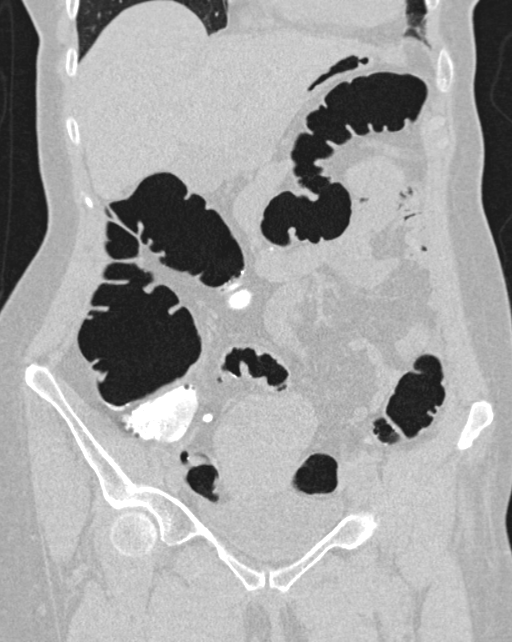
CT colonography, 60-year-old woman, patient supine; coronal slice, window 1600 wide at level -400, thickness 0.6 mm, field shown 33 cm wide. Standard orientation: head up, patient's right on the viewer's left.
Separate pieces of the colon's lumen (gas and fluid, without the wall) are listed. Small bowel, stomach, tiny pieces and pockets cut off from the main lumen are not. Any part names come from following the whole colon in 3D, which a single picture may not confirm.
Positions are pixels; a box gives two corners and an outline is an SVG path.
Colon lumen: 11 pieces.
1. Stretch from the ascending colon to the cecum, on the patient's right: outline M112 264L134 265L147 272L151 279L141 287L145 294H151L158 286L173 292L177 303L169 306L167 313L171 316L184 307L200 345L199 354L182 375L120 405L104 399L99 383L105 380L108 371L93 367L101 358L88 360L78 339L83 322L94 318L90 311L107 312L110 308L92 304L99 287L126 285L130 281L106 278L105 272Z; 5.4 cm wide; gas, with bright residue at its wall.
2. Hepatic flexure running into the ascending colon, on the patient's right: x1=106 y1=222 x2=137 y2=258; 1.6 cm wide; gas-filled, no fluid.
3. Transverse colon running into the hepatic flexure, on the patient's right: outline M164 172L185 186L184 200L192 195L201 197L203 208L216 212L227 227L242 257L243 265L237 276L233 274L213 286L204 283L200 273L192 274L163 263L166 252L152 250L154 241L147 238L144 243L141 238L143 222L138 220L137 230H132L110 205L129 199L147 177Z; 4.1 cm wide; gas only.
4. Cecum, on the patient's right: x1=124 y1=387 x2=201 y2=440; 2.9 cm wide; filled with fluid, contrast-tagged, about 570 HU.
5. Sigmoid colon, on the patient's right: outline M203 465L212 466L216 471V474L213 477L211 483L210 491L211 494L215 497V500L209 499L207 496L194 490L187 480L188 473L192 468Z; 1.5 cm wide; gas only.
6. Sigmoid colon, near the midline: outline M233 348L241 351L245 348H249L253 350L257 357L268 355L277 365L283 368L287 373L286 376L277 384H269L266 375L253 376L249 366L242 359L238 361L239 375L235 374L224 367L226 357L232 352Z; 1.2 cm wide; filled with gas.
7. Transverse colon, near the midline: x1=229 y1=290 x2=250 y2=308; 1.1 cm wide; filled with fluid, tagged (740 HU).
8. Transverse colon, on the patient's left: outline M379 72L423 82L425 96L415 118L406 116L396 130L386 124L375 130L368 121L363 134L346 123L349 138L326 139L330 153L312 164L329 184L347 192L348 223L339 235H321L315 243L300 239L291 225L287 243H274L261 226L274 197L287 191L314 202L320 196L300 181L292 158L299 136L314 134L307 117L320 106L326 109L325 97L342 82Z; 3.3 cm wide; gas only.
9. Sigmoid colon, on the patient's left: x1=295 y1=455 x2=336 y2=492; 2.1 cm wide; gas-filled, no fluid.
10. Sigmoid colon, on the patient's left: x1=374 y1=418 x2=393 y2=441; 0.7 cm wide; filled with gas.
11. Sigmoid colon near the descending colon, on the patient's left: outline M422 356H432L439 363V384L444 394L440 404L433 406L434 412L430 409L425 412L431 417L429 424L408 436L388 414L387 407L399 381L406 373L420 375L424 372L415 367V363Z; 2.5 cm wide; no fluid.